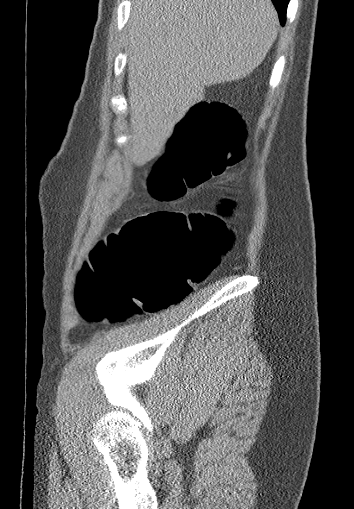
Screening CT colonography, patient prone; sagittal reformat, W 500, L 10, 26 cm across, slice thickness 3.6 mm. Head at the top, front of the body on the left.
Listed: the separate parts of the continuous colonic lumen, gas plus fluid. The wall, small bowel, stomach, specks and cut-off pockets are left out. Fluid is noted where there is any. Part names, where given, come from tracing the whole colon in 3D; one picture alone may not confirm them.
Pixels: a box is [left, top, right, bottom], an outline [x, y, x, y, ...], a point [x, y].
The plane lies 10 cm right of the midline. Colon lumen: 2 pieces.
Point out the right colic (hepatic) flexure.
Outline [198, 104, 221, 104, 236, 113, 243, 125, 243, 155, 230, 164, 235, 154, 230, 148, 220, 172, 214, 174, 211, 167, 209, 177, 194, 185, 188, 184, 181, 172, 185, 188, 182, 194, 155, 197, 150, 191, 151, 175, 166, 155, 177, 126], 4.0 cm wide.
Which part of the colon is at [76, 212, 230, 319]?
Stretch from the ascending colon to the cecum, 5.6 cm wide.